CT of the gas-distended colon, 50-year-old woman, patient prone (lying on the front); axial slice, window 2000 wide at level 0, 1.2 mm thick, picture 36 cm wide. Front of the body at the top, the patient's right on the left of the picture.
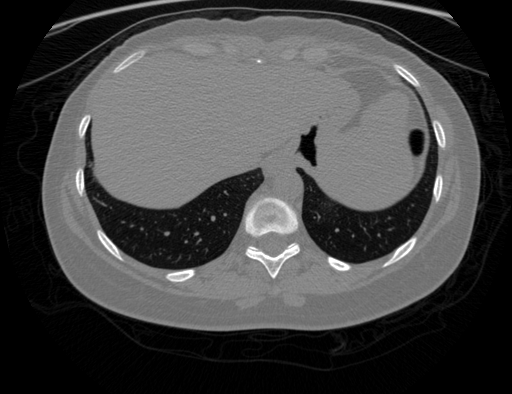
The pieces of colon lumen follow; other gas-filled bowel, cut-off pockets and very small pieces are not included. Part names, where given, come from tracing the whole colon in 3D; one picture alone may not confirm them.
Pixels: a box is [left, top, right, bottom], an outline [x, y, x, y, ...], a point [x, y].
Level: about 17 cm above the iliac crests. The open lumen of the colon shows in one place.
1. Splenic flexure, on the patient's left: [410, 130, 422, 154]; 0.8 cm wide; filled with gas.